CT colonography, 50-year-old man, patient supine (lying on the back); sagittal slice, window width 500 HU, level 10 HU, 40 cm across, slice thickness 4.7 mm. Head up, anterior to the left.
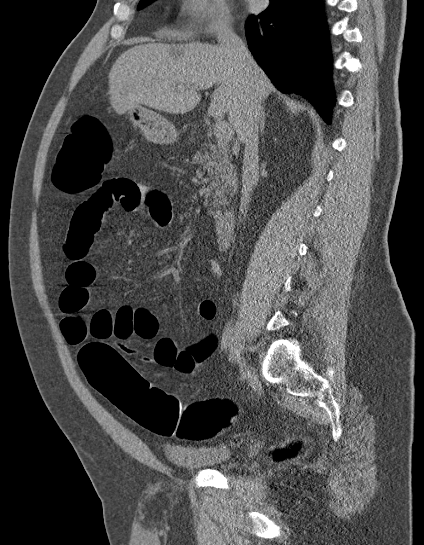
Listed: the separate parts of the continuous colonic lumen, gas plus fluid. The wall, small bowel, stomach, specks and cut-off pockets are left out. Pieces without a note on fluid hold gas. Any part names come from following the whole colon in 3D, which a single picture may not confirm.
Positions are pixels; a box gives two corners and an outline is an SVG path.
The plane lies 3 cm right of the midline. The open lumen of the colon shows in 3 places.
Transverse colon at x1=53 y1=118 x2=110 y2=191: 3.7 cm wide. Sigmoid colon at outline M89 344L108 346L147 382L148 391L157 389L177 401L178 414L171 433L153 431L141 424L90 383L79 362L80 351Z: 3.7 cm wide. Sigmoid colon at x1=178 y1=401 x2=234 y2=438: 3.2 cm wide, gas, with bright residue at its wall.